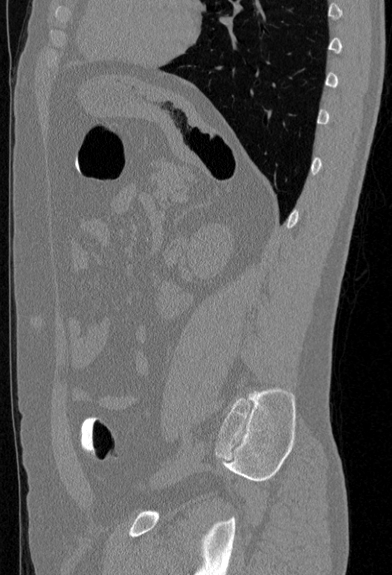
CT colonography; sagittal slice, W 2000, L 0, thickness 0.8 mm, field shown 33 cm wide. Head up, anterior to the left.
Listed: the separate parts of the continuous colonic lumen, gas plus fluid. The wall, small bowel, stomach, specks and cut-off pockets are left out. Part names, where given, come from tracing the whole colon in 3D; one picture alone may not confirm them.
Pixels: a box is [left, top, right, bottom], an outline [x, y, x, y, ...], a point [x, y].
Position: prone, as the fluid layers on the front side.
The plane lies 4 cm left of the midline. 2 separate pieces of colon lumen.
Transverse colon at [75, 126, 124, 179]: 3.7 cm wide, under 5% fluid, tagged bright, near 800 HU, up to 4 mm deep, fluid at [75, 156, 79, 168]. Sigmoid colon at [81, 418, 112, 458]: 2.5 cm wide, about 50% fluid, tagged (1090 HU), up to 13 mm deep, fluid at [81, 418, 96, 456].